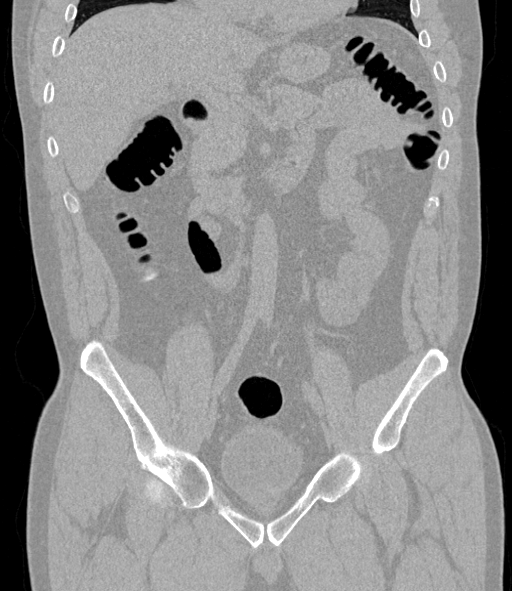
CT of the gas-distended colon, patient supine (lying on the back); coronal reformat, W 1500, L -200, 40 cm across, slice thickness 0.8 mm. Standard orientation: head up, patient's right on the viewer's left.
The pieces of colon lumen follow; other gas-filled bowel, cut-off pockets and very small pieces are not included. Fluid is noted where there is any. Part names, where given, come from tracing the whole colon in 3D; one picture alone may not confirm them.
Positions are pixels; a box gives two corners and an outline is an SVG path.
8 separate pieces of colon lumen.
1. Ascending colon near the right colic (hepatic) flexure, on the patient's right: outline M157 117L169 121L179 138L181 148L177 150L174 145L170 147L173 154L168 155L171 159L168 166L159 162L163 173L158 174L152 168L149 170L154 177L151 183L144 184L135 176L133 179L139 185L136 190H123L111 180L107 167L118 160L119 155L144 130L146 123Z; 2.7 cm wide.
2. Ascending colon, on the patient's right: x1=119 y1=218 x2=136 y2=230; 0.8 cm wide.
3. Ascending colon, on the patient's right: x1=129 y1=234 x2=145 y2=247; 1.0 cm wide.
4. Upper rectum or lowest sigmoid colon, near the midline: x1=239 y1=377 x2=281 y2=417; 2.8 cm wide.
5. Splenic flexure, on the patient's left: x1=346 y1=37 x2=361 y2=50; 0.6 cm wide.
6. Splenic flexure, on the patient's left: x1=354 y1=43 x2=373 y2=64; 0.8 cm wide.
7. Descending colon running into the splenic flexure, on the patient's left: outline M380 53L387 60V70L394 67V72L402 74L413 85L416 92L422 91L425 94V97H422L413 107L408 108L403 113L398 111V108L403 103L400 100L392 104L395 98L393 94L387 100L382 99V87L375 88L378 77L375 76L369 79V76L364 72L367 62Z; 1.7 cm wide.
8. Descending colon, on the patient's left: outline M413 134L417 136H426L436 145L433 154L424 160V162L427 164L426 167H416L406 155L404 149L405 147H407L408 149L413 144L414 141L409 138V136Z; 1.7 cm wide.